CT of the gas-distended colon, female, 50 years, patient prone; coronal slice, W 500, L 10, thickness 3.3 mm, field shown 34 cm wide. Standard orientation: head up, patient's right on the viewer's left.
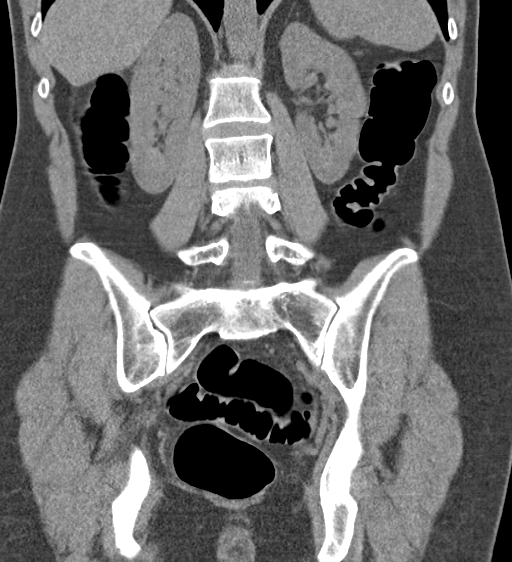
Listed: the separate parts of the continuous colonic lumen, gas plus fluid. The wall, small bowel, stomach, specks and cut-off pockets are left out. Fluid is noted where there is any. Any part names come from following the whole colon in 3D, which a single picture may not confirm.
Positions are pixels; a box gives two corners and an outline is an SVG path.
The open lumen of the colon shows in 8 places.
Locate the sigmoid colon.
On the patient's right, outline M192 384H195L197 387L194 397L199 403H202L206 397L215 399L219 406L223 404L224 408L222 413L220 414L218 410L214 416L206 415L203 417H192L191 419H186L185 417L171 413L170 410L174 401Z, 1.6 cm wide; sigmoid colon near the rectum, near the midline, outline M222 347L231 350L236 359L225 373L227 380L236 375L242 364L253 361L284 378L290 392L288 403L275 407L240 392H222L204 386L198 375L200 367L208 356Z, 2.2 cm wide; near the midline, outline M231 403H240L244 406L247 404L253 408L256 414H259L260 416L264 415L267 418L269 426L263 437H259L257 433L255 431L252 432L250 428L247 430L241 425L240 420H237L234 424L233 422L226 420V410Z, 1.2 cm wide; near the midline, x1=271 y1=427 x2=285 y2=441, 0.5 cm wide; near the midline, x1=289 y1=415 x2=306 y2=442, 0.8 cm wide.
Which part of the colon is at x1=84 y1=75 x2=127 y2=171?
Right colic (hepatic) flexure running into the ascending colon, 2.5 cm wide.
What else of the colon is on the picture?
Rectum, x1=175 y1=427 x2=273 y2=497, 3.9 cm wide.
Descending colon near the left colic (splenic) flexure, on the patient's left, outline M420 62L431 64L435 78L428 92L423 124L411 140V155L392 165L393 180L376 193V202L362 203L353 198L343 204L350 217L362 210L371 214L365 224L352 223L347 214L338 212L336 199L342 197L341 191L347 186L357 191L356 180L375 186V179L365 169L381 168L384 164L379 158L366 160L360 149L363 128L375 118L370 113L372 90L379 87L375 75L399 74L404 64Z, 3.6 cm wide.